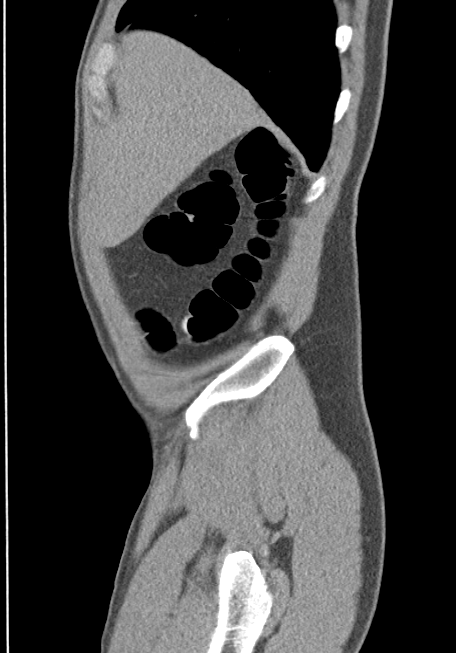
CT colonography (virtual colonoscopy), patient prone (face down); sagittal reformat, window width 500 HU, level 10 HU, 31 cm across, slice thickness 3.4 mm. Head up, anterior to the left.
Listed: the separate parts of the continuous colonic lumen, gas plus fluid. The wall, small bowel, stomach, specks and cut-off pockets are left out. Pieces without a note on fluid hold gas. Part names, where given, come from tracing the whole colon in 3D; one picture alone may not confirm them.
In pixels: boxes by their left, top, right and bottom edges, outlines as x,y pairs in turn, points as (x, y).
The plane lies 13 cm right of the midline. The open lumen of the colon shows in 7 places.
| Part | Place | Width | Content |
| --- | --- | --- | --- |
| transverse colon | outline (210,183,231,188,233,192,227,198,234,199,237,205,231,223,219,222,230,227,230,233,223,245,210,246,216,250,214,255,201,262,192,255,185,255,188,262,183,262,170,252,149,245,146,228,161,216,168,222,173,213,179,213,189,224,195,223,196,214,186,211,189,207,181,206,179,201,186,193) | 2.5 cm | gas |
| cecum | outline (204,291,210,291,219,300,229,305,234,311,234,317,223,328,217,329,209,335,197,336,189,330,183,329,183,321,186,318,194,319,196,317,190,307,193,301) | 2.2 cm | fluid fills about 5%, up to 5 mm deep, fluid at (l=183, t=318, r=189, b=331) |
| cecum near the ascending colon | outline (227,271,230,271,240,277,251,286,251,295,243,307,237,307,234,303,218,293,214,287,215,281) | 1.7 cm | gas |
| upper cecum or lowest ascending colon | (l=235, t=256, r=257, b=278) | 1.2 cm | gas |
| hepatic flexure running into the ascending colon | (l=236, t=129, r=285, b=200) | 2.7 cm | gas |
| ascending colon near the cecum | (l=250, t=240, r=265, b=255) | 0.9 cm | gas |
| ascending colon near the hepatic flexure | (l=257, t=202, r=282, b=217) | 0.9 cm | gas |